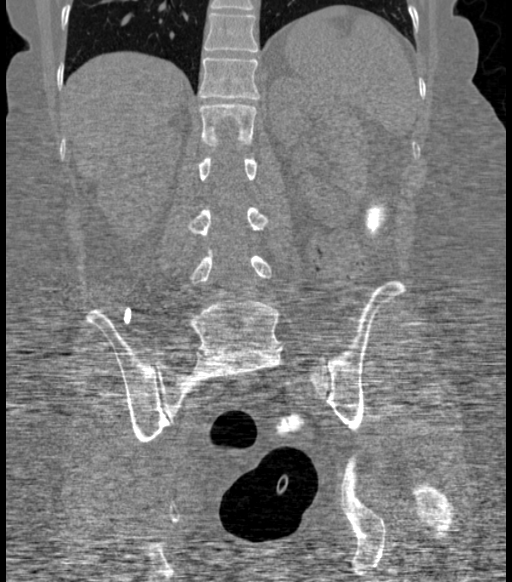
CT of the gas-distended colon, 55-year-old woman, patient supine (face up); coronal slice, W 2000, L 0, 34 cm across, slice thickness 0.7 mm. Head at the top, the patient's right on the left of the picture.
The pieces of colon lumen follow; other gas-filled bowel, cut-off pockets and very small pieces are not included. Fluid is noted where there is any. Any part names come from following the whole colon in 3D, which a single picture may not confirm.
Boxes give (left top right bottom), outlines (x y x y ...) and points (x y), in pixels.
The open lumen of the colon shows in 4 places.
| Part | Side | Place | Width | Content |
| --- | --- | --- | --- | --- |
| sigmoid colon near the rectum | near the midline | (211 411 256 446) | 2.0 cm | gas |
| rectum | near the midline | (220 447 317 541) | 4.7 cm | gas |
| sigmoid colon | near the midline | (278 415 301 432) | 0.8 cm | fluid-filled, almost no gas, contrast-tagged, about 1060 HU |
| descending colon | on the patient's left | (366 206 383 233) | 1.0 cm | fluid-filled, almost no gas, tagged (1240 HU) |